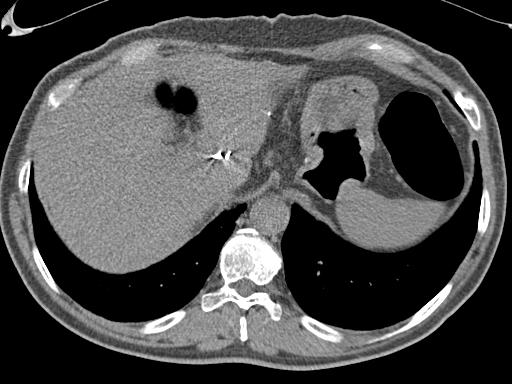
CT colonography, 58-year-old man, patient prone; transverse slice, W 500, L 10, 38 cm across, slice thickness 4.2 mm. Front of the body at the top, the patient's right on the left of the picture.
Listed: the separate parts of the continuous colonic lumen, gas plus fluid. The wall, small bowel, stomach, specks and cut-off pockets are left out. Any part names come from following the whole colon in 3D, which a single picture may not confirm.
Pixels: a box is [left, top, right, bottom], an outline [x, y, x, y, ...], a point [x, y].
The slice lies about 17 cm above the iliac crests. The open lumen of the colon shows in one place.
| Part | Side | Place | Width | Content |
| --- | --- | --- | --- | --- |
| splenic flexure running into the transverse colon | on the patient's left | [381, 94, 461, 198] | 4.5 cm | gas only |